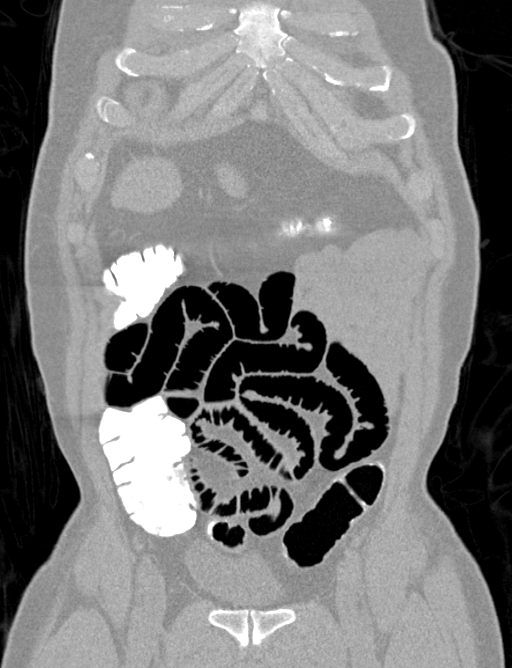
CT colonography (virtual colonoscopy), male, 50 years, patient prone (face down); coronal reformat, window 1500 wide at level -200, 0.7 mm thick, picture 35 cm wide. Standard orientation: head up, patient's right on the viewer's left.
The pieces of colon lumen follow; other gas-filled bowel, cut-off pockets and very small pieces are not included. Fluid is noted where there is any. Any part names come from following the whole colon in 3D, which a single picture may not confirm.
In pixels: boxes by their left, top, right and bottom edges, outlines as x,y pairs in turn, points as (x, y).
Colon lumen: 6 pieces.
| Part | Side | Place | Width | Content |
| --- | --- | --- | --- | --- |
| cecum | on the patient's right | (l=99, t=397, r=196, b=534) | 4.4 cm | fluid-filled, almost no gas, contrast-tagged, about 1100 HU |
| transverse colon | on the patient's right | outline (157,245,174,251,180,257,183,271,164,288,147,315,138,316,120,329,112,328,112,315,119,300,116,295,105,292,104,271,122,256) | 3.7 cm | filled with fluid, contrast-tagged, about 1280 HU |
| transverse colon | on the patient's left | (l=282, t=223, r=301, b=234) | 0.7 cm | filled with fluid, tagged (390 HU) |
| sigmoid colon | on the patient's left | outline (335,483,345,487,361,511,347,521,347,528,319,562,300,565,289,555,284,537,294,523,301,522,316,507) | 2.8 cm | gas, with bright residue at its wall |
| transverse colon | on the patient's left | (l=319, t=219, r=330, b=231) | 0.7 cm | filled with fluid, tagged (640 HU) |
| sigmoid-descending junction | on the patient's left | outline (378,464,376,467,381,471,381,481,374,499,371,504,368,504,347,482,346,476,354,469,366,467,367,465,369,467,373,467) | 2.0 cm | gas-filled; some tagged residue lies along the wall |